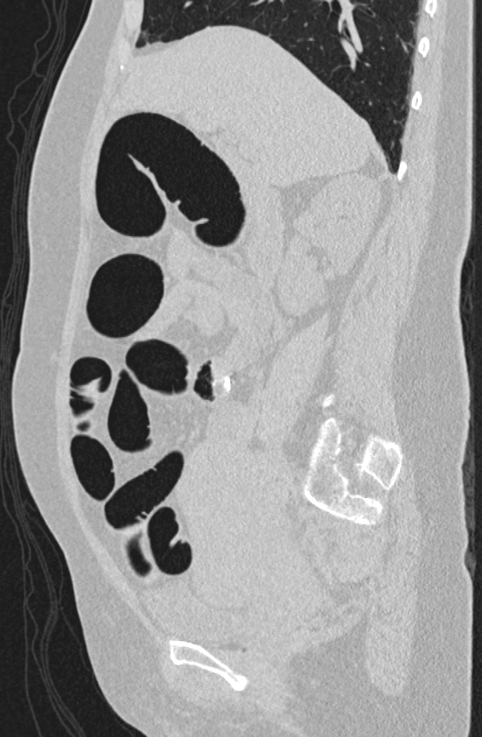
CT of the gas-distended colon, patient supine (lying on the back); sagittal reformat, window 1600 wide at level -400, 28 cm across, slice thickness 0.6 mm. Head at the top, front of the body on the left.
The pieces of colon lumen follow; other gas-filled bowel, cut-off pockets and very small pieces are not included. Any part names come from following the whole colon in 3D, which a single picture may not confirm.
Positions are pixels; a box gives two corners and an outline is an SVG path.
The plane lies 4 cm right of the midline. The open lumen of the colon shows in 4 places.
Transverse colon at x1=87 y1=254 x2=162 y2=336: 4.0 cm wide, gas only. Stretch from the transverse colon to the ascending colon at x1=96 y1=113 x2=244 y2=245: 3.4 cm wide, filled with gas. Cecum at x1=126 y1=340 x2=186 y2=392: 2.7 cm wide, no fluid. Sigmoid colon at x1=129 y1=543 x2=149 y2=574: 0.7 cm wide, gas only.